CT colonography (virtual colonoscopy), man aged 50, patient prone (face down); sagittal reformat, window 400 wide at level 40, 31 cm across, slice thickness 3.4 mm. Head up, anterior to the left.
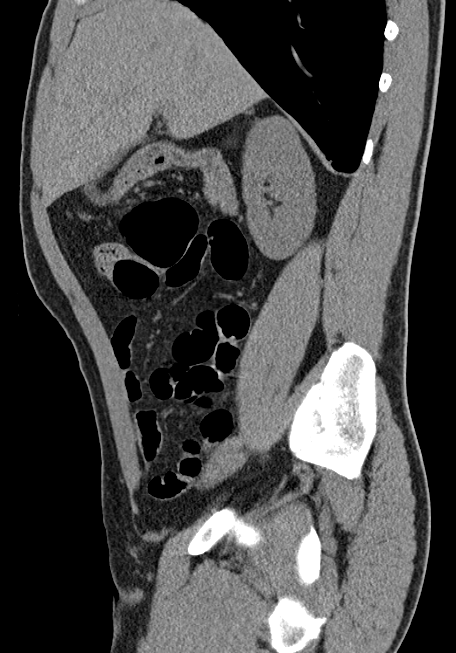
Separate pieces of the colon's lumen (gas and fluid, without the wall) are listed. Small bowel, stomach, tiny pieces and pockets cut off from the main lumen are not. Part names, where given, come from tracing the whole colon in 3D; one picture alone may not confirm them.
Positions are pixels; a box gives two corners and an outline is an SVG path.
The plane lies 5 cm right of the midline. One piece of colon lumen.
1. Transverse colon: x1=127 y1=199 x2=196 y2=266; 3.9 cm wide; filled with gas.